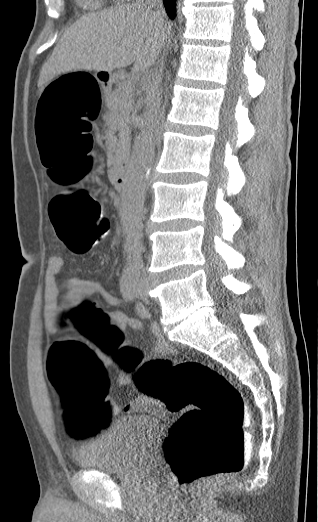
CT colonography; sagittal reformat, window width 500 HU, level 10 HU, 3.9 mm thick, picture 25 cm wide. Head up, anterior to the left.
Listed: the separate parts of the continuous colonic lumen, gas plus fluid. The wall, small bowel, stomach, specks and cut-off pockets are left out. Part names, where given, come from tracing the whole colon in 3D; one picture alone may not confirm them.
Pixels: a box is [left, top, right, bottom], an outline [x, y, x, y, ...], a point [x, y].
Position: supine (face up), as the fluid layers on the posterior side.
The plane lies in the midline. 6 separate pieces of colon lumen.
1. Transverse colon near the hepatic flexure: [36, 73, 99, 182]; 3.5 cm wide; filled with gas.
2. Cecum: [47, 342, 107, 435]; 3.9 cm wide; gas-filled, no fluid.
3. Transverse colon: outline [79, 192, 85, 193, 99, 206, 98, 215, 93, 220, 96, 228, 99, 229, 104, 220, 107, 222, 107, 228, 81, 252, 73, 250, 58, 235, 49, 214, 49, 205, 54, 199, 67, 199]; 3.2 cm wide; gas, with bright residue at its wall.
4. Sigmoid colon: outline [85, 306, 89, 306, 94, 310, 97, 309, 105, 315, 107, 318, 107, 326, 113, 327, 121, 335, 120, 342, 113, 349, 108, 350, 102, 347, 80, 326, 78, 315]; 1.9 cm wide; filled with gas.
5. Rectosigmoid region: outline [123, 349, 137, 351, 140, 355, 139, 360, 129, 368, 116, 355, 119, 351]; 1.2 cm wide; filled with gas.
6. Rectum near the sigmoid colon: outline [155, 361, 167, 362, 170, 368, 184, 363, 199, 364, 238, 393, 241, 404, 247, 405, 250, 420, 249, 425, 238, 426, 251, 437, 246, 466, 186, 481, 181, 476, 180, 481, 166, 457, 165, 441, 185, 415, 194, 410, 206, 411, 191, 401, 171, 409, 161, 397, 143, 390, 136, 378, 145, 364]; 4.9 cm wide; 5% of it is fluid, contrast-tagged, about 260 HU, up to 8 mm deep, fluid at [240, 405, 250, 426] and [242, 429, 251, 466].